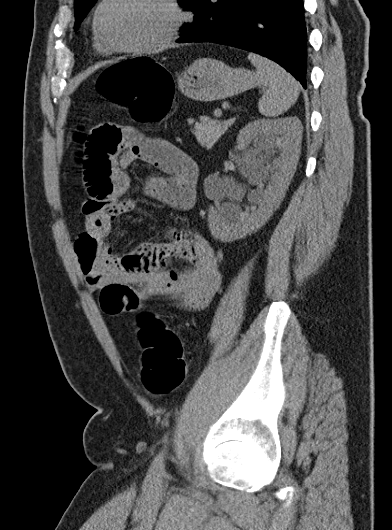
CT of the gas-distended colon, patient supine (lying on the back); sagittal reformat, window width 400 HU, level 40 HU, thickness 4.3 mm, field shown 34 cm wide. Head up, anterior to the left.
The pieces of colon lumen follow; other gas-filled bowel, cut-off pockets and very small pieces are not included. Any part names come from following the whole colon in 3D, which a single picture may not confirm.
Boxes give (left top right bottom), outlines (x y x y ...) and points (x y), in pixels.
The plane lies 7 cm left of the midline. The open lumen of the colon shows in 2 places.
1. Splenic flexure: (98 59 173 121); 3.1 cm wide; no fluid.
2. Sigmoid colon near the descending colon: (140 319 183 392); 2.5 cm wide; gas-filled, no fluid.